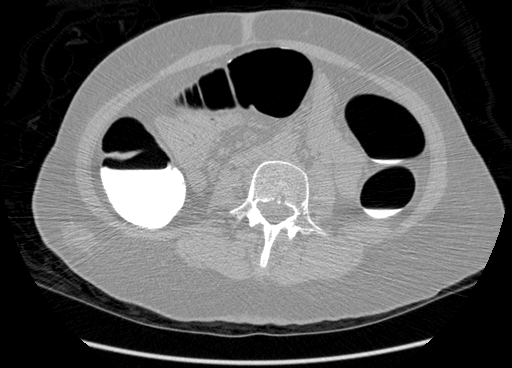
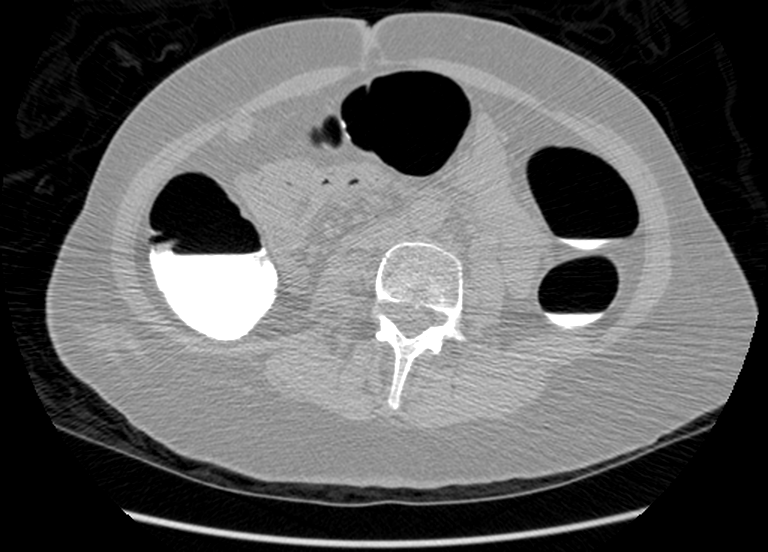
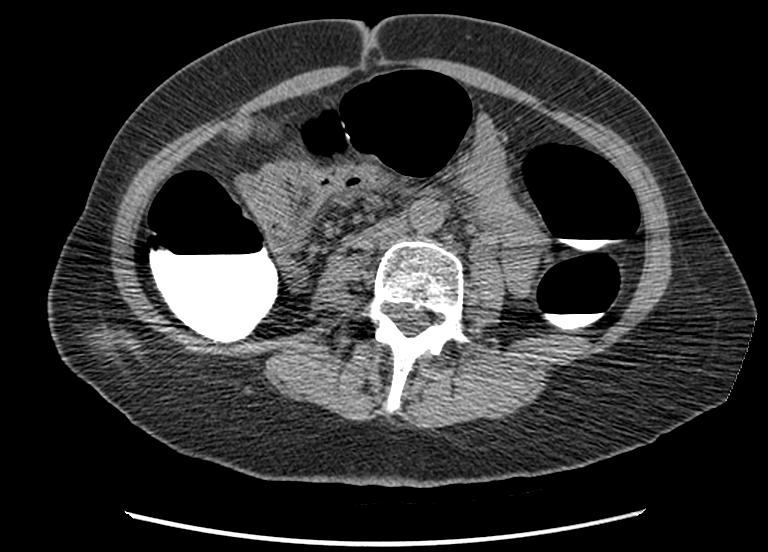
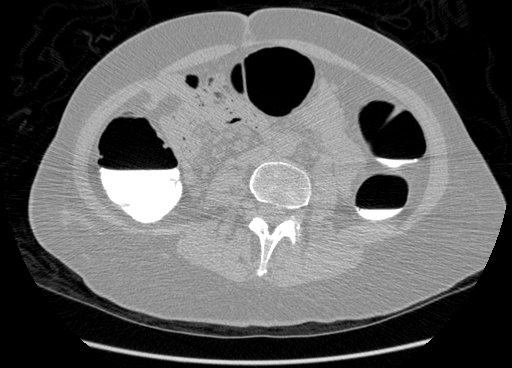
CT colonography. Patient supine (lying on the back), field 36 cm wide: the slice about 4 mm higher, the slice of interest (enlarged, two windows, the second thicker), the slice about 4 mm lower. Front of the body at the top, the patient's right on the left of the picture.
Height: about 3 cm above the iliac crests.
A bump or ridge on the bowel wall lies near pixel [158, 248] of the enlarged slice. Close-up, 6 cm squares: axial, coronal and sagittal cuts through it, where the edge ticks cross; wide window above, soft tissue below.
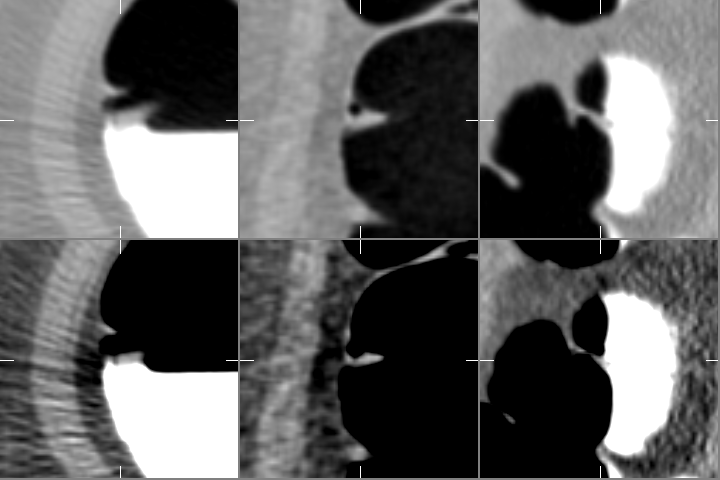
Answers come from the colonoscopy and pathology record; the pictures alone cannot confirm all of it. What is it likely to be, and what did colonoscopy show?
No polyp was recorded on CT colonography or optical colonoscopy, so a look-alike is likely.